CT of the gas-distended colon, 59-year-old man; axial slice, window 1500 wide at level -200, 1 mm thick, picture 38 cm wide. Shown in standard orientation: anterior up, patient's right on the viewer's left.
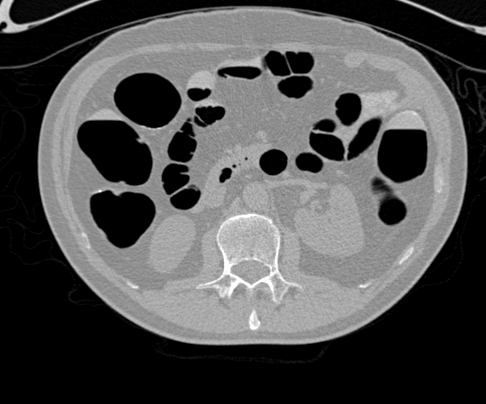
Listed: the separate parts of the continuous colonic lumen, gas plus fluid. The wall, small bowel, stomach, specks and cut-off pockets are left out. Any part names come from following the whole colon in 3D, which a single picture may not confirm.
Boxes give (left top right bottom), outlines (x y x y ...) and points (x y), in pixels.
Patient prone (lying on the front): fluid settles along the front wall.
The slice lies about 8 cm above the top of the iliac crests. 5 separate pieces of colon lumen.
| Part | Side | Place | Width | Content |
| --- | --- | --- | --- | --- |
| loop of colon | on the patient's right | (78 110 151 184) | 3.9 cm | 5% of it is fluid, near 120 HU, up to 9 mm deep, fluid at (87 110 120 121) |
| loop of colon | on the patient's right | (91 191 154 247) | 3.5 cm | gas only |
| loop of colon | on the patient's right | (114 73 180 127) | 4.0 cm | filled with gas |
| loop of colon | on the patient's left | (378 111 427 181) | 3.7 cm | about 20% fluid, about 130 HU, up to 17 mm deep, fluid at (386 111 427 132) |
| loop of colon | on the patient's left | (379 197 405 224) | 1.8 cm | no fluid |